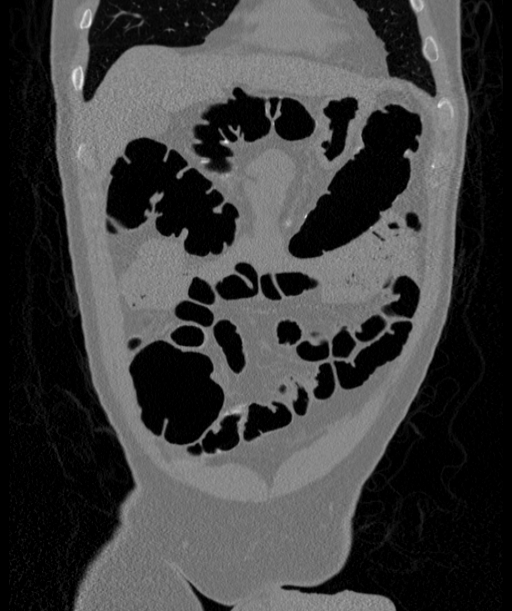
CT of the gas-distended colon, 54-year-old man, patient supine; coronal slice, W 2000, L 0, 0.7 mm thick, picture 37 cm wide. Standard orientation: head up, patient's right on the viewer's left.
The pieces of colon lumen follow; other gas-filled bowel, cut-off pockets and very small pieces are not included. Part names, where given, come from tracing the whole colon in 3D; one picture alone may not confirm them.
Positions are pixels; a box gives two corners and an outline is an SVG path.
Colon lumen: 6 pieces.
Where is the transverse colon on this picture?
Transverse colon running into the hepatic flexure, on the patient's right, outline M142 138L165 146L164 162L171 150L186 162L175 174L177 179L193 168L210 181L204 193L216 190L222 197L211 208L214 214H221L226 204L235 208L233 238L229 244L222 242L219 253L188 252L185 240L189 230L185 226L177 236L174 232H160L156 220L163 213L155 209L164 196L163 190H156L148 198L150 209H144L146 218L137 226L127 227L107 212L111 171L119 158L131 163L126 148L129 142Z, 3.2 cm wide, gas only; near the midline, outline M235 88H239L247 97L263 100L264 116L269 121V128L266 134L247 140L242 130L240 133L239 124L235 129L228 124L227 128L236 137L230 140L218 127L223 138L218 143L229 149L231 155L224 157L227 164L223 170L209 167L212 159L200 155L195 149V145L203 143L196 136L195 128L210 124L203 117L212 107L235 100Z, 2.2 cm wide, gas only; near the midline, x1=270 y1=98 x2=278 y2=116, 0.5 cm wide, gas-filled, no fluid; on the patient's left, x1=275 y1=98 x2=313 y2=139, 2.3 cm wide, gas-filled, no fluid; on the patient's left, outline M390 105L417 115L420 122V133L414 136L416 149L407 147L402 154L409 165L405 187L390 206L378 211L375 222L348 242L326 251L322 248L320 255H293L289 251L290 240L318 200L331 194L328 187L338 171L365 147L362 132L368 119L377 110L388 114L385 107Z, 4.1 cm wide, gas-filled, no fluid.
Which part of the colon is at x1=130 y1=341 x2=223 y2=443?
Cecum, 4.9 cm wide, filled with gas.